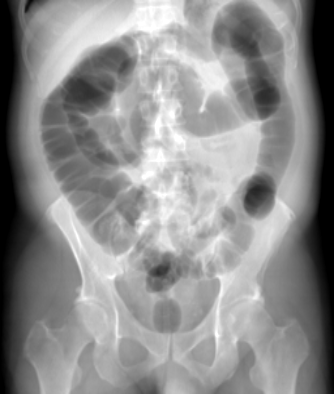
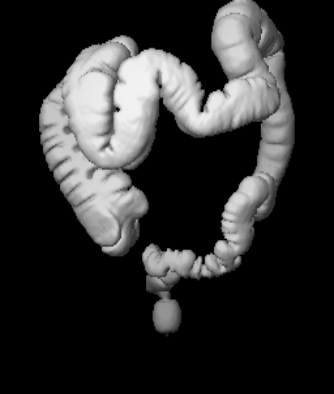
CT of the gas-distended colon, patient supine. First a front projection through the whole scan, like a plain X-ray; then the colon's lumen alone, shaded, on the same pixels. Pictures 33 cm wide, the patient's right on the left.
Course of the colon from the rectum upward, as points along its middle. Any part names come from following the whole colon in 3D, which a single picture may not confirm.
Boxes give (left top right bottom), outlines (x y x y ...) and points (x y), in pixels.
Rectum: (174 325) to (160 290) to (165 279) to (172 273).
Upper rectum or lowest sigmoid colon: (172 273) to (151 251) to (168 260).
Sigmoid colon: (168 260) to (203 270) to (229 262).
Sigmoid-descending junction: (229 262) to (240 231) to (249 196) to (261 188).
Descending colon: (261 188) to (259 205) to (263 185) to (277 148) to (278 111) to (267 76) to (260 43).
Splenic flexure: (260 43) to (245 25) to (232 36) to (232 44).
Transverse colon: (232 44) to (253 76) to (265 103) to (234 106) to (199 122) to (181 89) to (151 69) to (137 102) to (138 138) to (118 155) to (95 126) to (85 91) to (85 82).
Hepatic flexure: (85 82) to (107 57) to (108 70).
Ascending colon: (108 70) to (76 93) to (58 124) to (72 159) to (77 167).
Cecum-ascending junction: (77 167) to (97 199).
Cecum: (97 199) to (115 226).
Centerline length 144 cm. It holds 1,630 mL of gas and 30 mL of fluid. Widest in the cecum, 4.0 cm. Above the iliac crests, the splenic flexure rises 16 cm and the hepatic flexure 13 cm.